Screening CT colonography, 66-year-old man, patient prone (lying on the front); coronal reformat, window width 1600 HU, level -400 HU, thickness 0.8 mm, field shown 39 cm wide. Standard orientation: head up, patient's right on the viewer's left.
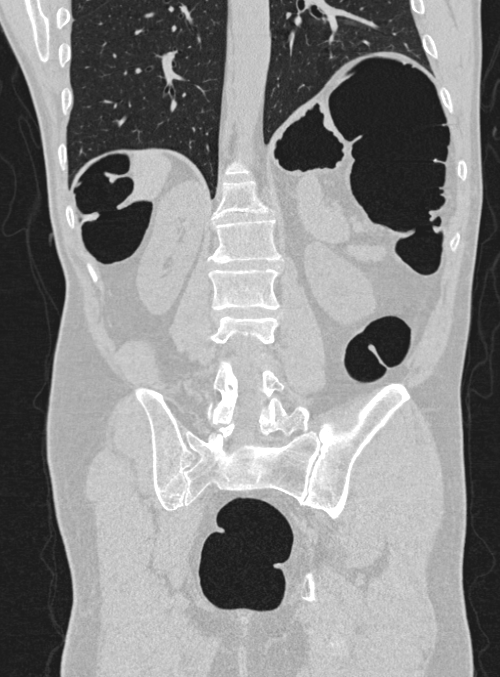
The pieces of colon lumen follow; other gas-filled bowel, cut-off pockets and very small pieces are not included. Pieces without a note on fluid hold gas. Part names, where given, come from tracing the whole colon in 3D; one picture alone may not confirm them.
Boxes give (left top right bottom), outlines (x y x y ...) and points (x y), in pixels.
Colon lumen: 4 pieces.
1. Colon, on the patient's right: outline (111 155 126 156 128 169 123 173 105 170 103 174 108 181 112 184 124 177 132 181 130 193 115 208 121 210 133 203 149 202 151 210 133 252 105 263 87 249 82 235 83 224 96 220 100 214 97 210 82 212 74 189 93 164); 3.8 cm wide.
2. Colon, near the midline: (199 499 292 609); 5.7 cm wide.
3. Colon, on the patient's left: outline (368 58 395 60 425 75 434 86 445 118 440 125 448 128 445 160 431 160 444 166 443 183 438 186 444 201 427 212 431 222 439 217 439 224 432 224 431 228 435 234 441 234 439 262 429 273 417 271 396 251 398 241 412 236 415 229 398 230 373 221 353 194 353 144 363 135 350 140 344 137 332 118 329 98 355 73 348 73); 6.7 cm wide.
4. Colon, on the patient's left: (345 316 409 381); 2.9 cm wide.